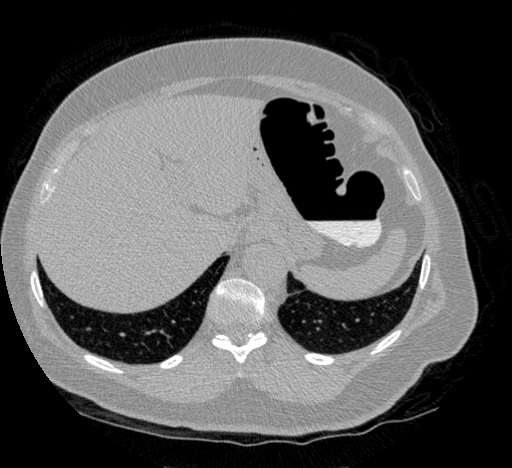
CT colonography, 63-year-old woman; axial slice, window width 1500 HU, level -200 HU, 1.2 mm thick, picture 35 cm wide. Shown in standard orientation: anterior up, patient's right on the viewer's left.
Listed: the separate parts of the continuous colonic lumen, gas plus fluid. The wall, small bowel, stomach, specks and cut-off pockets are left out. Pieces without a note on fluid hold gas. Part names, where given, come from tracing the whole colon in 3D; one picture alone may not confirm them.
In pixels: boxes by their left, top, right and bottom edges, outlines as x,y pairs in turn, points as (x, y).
Position: supine (lying on the back), as the fluid layers on the posterior side.
Level: about 16 cm above the top of the iliac crests. The open lumen of the colon shows in one place.
Colon, on the patient's left, at outline (281,98,308,104,305,119,309,125,324,123,321,131,333,133,331,139,322,142,332,144,334,149,333,154,324,158,336,159,342,168,334,178,342,179,334,189,338,196,346,194,347,183,357,172,369,172,379,180,383,199,375,212,378,238,373,244,343,245,303,221,272,165,260,130,261,121,267,116,267,104): 3.8 cm wide, fluid fills about 15%, tagged bright, near 350 HU, up to 21 mm deep, fluid at (l=303, t=218, r=378, b=247).